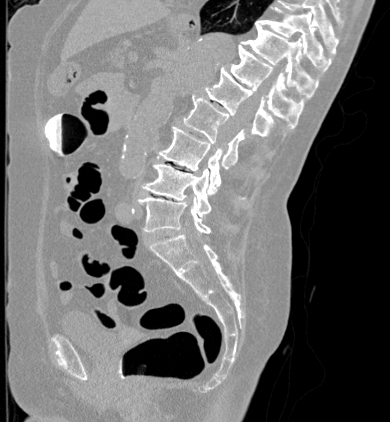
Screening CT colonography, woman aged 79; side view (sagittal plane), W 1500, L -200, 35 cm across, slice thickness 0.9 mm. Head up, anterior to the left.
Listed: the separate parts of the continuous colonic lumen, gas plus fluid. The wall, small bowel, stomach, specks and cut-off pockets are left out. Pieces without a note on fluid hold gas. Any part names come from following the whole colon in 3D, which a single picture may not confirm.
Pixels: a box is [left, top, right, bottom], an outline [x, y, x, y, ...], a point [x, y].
Position: prone, as the fluid layers on the anterior side.
The plane lies in the midline. The open lumen of the colon shows in 5 places.
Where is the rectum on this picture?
[123, 332, 203, 378], 3.8 cm wide, gas, with bright residue at its wall; outline [196, 316, 206, 316, 210, 318, 219, 329, 219, 350, 216, 357, 211, 362, 209, 362, 204, 348, 205, 340, 196, 328, 194, 320], 1.7 cm wide.
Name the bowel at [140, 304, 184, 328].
Sigmoid colon, 2.0 cm wide.
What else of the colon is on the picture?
Transverse colon, [44, 114, 85, 155], 3.3 cm wide, 50% of it is fluid, tagged bright, near 890 HU, up to 20 mm deep, fluid at [44, 114, 65, 155].
Sigmoid colon, [110, 266, 145, 304], 1.9 cm wide.